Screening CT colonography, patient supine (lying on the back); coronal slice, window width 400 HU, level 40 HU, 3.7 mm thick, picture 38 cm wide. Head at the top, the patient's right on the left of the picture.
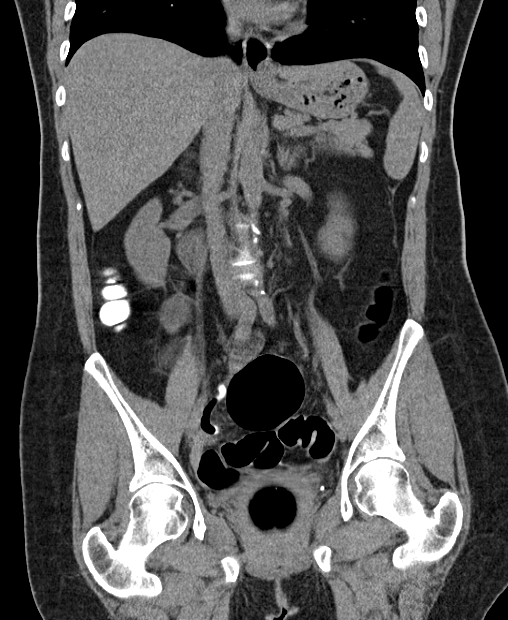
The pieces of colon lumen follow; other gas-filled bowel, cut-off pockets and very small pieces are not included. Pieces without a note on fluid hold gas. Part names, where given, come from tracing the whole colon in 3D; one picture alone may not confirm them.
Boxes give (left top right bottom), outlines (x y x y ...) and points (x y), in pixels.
5 separate pieces of colon lumen.
| Part | Side | Place | Width | Content |
| --- | --- | --- | --- | --- |
| ascending colon | on the patient's right | (101 285 128 324) | 1.8 cm | filled with fluid, tagged (890 HU) |
| sigmoid colon near the rectum | near the midline | (228 355 303 428) | 4.8 cm | gas |
| rectum | near the midline | (254 492 291 521) | 1.9 cm | gas |
| sigmoid colon | on the patient's left | outline (300 417 304 423 309 418 317 418 324 423 333 436 328 452 323 455 314 455 311 452 319 435 319 431 316 427 311 429 309 438 305 444 301 433 295 439 294 443 291 444 286 443 280 437 281 429 291 420 294 422) | 1.2 cm | gas |
| junction of the sigmoid and descending colon | on the patient's left | (369 307 385 319) | 1.0 cm | gas |